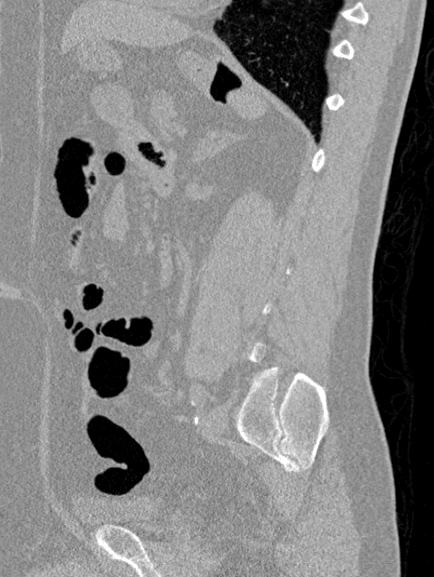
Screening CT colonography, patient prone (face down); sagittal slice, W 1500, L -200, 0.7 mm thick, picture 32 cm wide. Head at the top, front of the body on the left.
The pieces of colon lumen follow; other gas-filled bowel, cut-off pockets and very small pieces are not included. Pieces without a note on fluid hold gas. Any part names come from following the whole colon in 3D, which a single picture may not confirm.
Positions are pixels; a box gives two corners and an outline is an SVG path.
The plane lies 3 cm left of the midline. 3 separate pieces of colon lumen.
1. Transverse colon: x1=55 y1=138 x2=92 y2=216; 2.0 cm wide.
2. Sigmoid colon: x1=88 y1=347 x2=128 y2=397; 2.8 cm wide.
3. Sigmoid colon: outline M96 416L105 417L122 428L141 447L147 460L148 470L125 493L104 492L95 484L97 475L110 468H128L124 461L120 463L98 452L88 432V424Z; 2.4 cm wide.